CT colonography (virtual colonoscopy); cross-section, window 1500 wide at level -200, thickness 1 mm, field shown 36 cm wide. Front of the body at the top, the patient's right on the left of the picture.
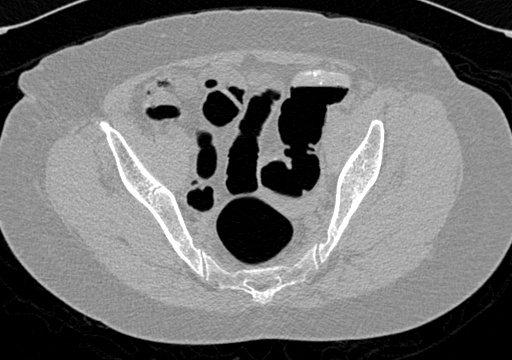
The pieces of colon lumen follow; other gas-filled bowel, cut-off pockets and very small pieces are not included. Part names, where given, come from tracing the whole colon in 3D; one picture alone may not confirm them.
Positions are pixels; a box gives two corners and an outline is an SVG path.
Position: prone, as the fluid layers on the front side.
Level: about 8 cm below the iliac crests. Colon lumen: 2 pieces.
1. Rectum, near the midline: x1=217 y1=198 x2=292 y2=262; 4.2 cm wide; filled with gas.
2. Sigmoid colon near the descending colon, on the patient's left: outline M308 68L342 71L349 77V87L340 100L325 105L320 136L315 143H307L313 150L307 149L305 153L318 160L316 181L310 189L302 188L300 195H290L264 185L261 172L271 162H282L288 170L293 167L292 158L285 154L291 146L282 140L279 118L283 103L291 97L293 75Z; 3.0 cm wide; fluid fills about 20%, near 150 HU, up to 15 mm deep, fluid at x1=290 y1=68 x2=349 y2=88.